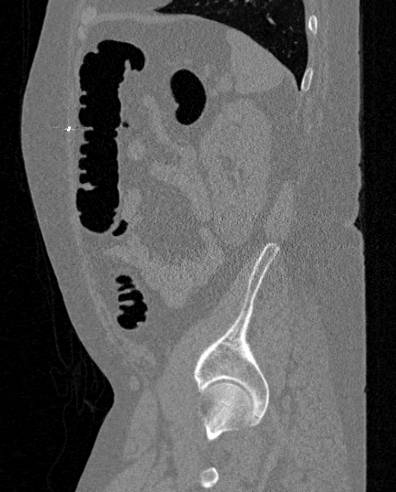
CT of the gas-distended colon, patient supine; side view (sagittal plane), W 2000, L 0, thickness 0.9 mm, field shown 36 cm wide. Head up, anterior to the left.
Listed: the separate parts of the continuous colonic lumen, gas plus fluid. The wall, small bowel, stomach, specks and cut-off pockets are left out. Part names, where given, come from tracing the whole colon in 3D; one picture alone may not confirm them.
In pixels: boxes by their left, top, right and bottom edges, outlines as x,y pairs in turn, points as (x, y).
The plane lies 9 cm left of the midline. 4 separate pieces of colon lumen.
Left colic (splenic) flexure running into the transverse colon at outline (106,40,133,45,144,59,140,70,132,68,126,59,122,80,117,84,119,123,113,129,113,139,118,203,112,210,112,222,98,232,83,225,77,206,79,189,91,191,97,187,80,181,80,175,87,172,79,167,79,161,87,157,80,149,90,141,86,140,85,131,94,129,83,125,79,118,80,109,87,106,80,102,80,97,87,94,81,87,80,69,85,56,90,52,97,54,99,43): 3.6 cm wide, no fluid. Sigmoid colon near the descending colon at (l=116, t=276, r=133, b=290): 0.7 cm wide, gas-filled, no fluid. Sigmoid colon at outline (132,290,137,290,141,293,142,298,140,299,146,307,143,312,144,320,136,321,136,326,133,328,125,328,121,326,118,321,118,317,124,313,124,310,121,309,120,306,130,307,134,305,135,301,133,299,119,300,119,296,123,293,125,295): 1.5 cm wide, no fluid. Descending colon near the left colic (splenic) flexure at (l=171, t=69, r=205, b=124): 2.6 cm wide, filled with gas.